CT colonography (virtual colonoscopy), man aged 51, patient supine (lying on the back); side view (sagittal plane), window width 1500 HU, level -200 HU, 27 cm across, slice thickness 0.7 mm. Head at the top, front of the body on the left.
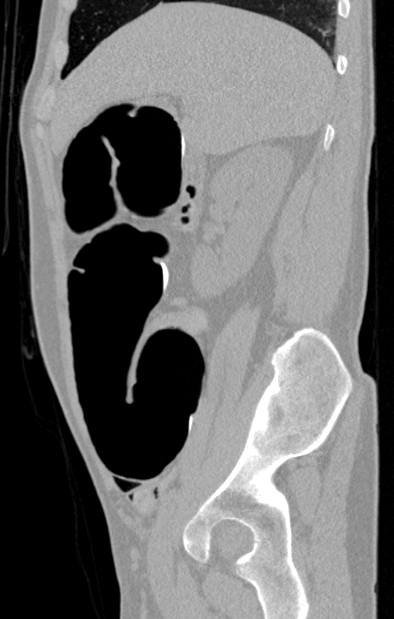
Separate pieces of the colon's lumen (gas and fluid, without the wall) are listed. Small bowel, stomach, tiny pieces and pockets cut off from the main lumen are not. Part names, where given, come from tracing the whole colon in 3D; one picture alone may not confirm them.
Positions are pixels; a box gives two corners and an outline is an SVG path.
The plane lies 6 cm right of the midline. 2 separate pieces of colon lumen.
1. Stretch from the transverse colon to the ascending colon: x1=63 y1=105 x2=180 y2=232; 4.4 cm wide; gas-filled; some tagged residue lies along the wall.
2. Stretch from the ascending colon to the cecum: x1=68 y1=224 x2=203 y2=478; 5.4 cm wide; a little fluid, contrast-tagged, about 1030 HU, up to 6 mm deep, fluid at x1=159 y1=262 x2=167 y2=289.